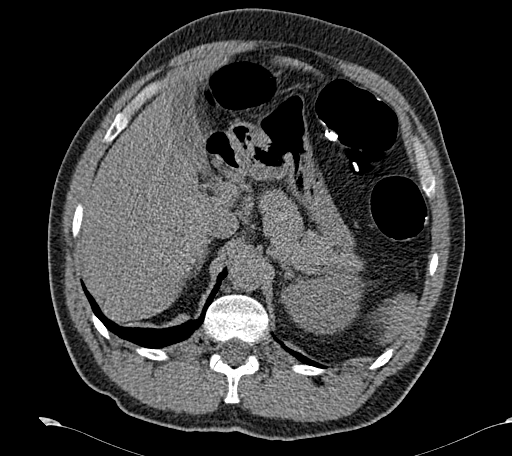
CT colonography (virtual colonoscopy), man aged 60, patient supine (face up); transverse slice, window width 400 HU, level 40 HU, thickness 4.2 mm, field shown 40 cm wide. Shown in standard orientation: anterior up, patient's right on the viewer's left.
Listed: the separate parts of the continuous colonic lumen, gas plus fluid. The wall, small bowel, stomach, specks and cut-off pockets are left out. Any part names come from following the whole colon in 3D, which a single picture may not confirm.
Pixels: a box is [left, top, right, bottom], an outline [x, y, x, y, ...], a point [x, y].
Height: about 12 cm above the iliac crests. Colon lumen: 4 pieces.
Colonic loop, near the midline, at [211, 63, 271, 107]: 3.3 cm wide, gas only. Colonic loop, on the patient's left, at [316, 80, 396, 149]: 3.8 cm wide, filled with gas. Colonic loop, on the patient's left, at [351, 151, 379, 159]: 0.6 cm wide, no fluid. Colonic loop, on the patient's left, at [372, 177, 425, 238]: 3.9 cm wide, gas only.